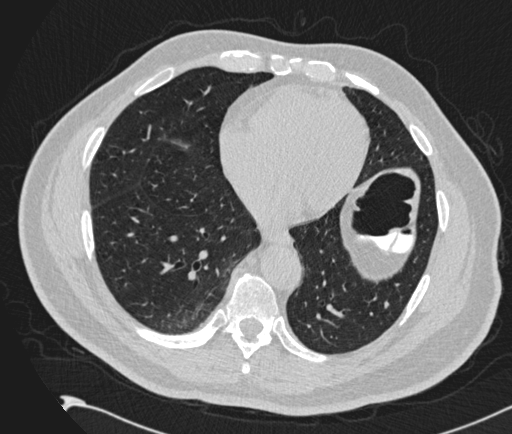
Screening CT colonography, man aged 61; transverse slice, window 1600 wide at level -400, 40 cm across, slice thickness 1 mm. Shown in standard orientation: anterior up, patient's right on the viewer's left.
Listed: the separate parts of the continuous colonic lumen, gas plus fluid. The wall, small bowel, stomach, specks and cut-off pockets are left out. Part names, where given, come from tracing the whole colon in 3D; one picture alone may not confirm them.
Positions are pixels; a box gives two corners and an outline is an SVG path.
Patient supine (lying on the back): fluid settles along the posterior wall.
Height: about 23 cm above the iliac crests. One piece of colon lumen.
1. Descending colon running into the splenic flexure, on the patient's left: x1=353 y1=173 x2=414 y2=252; 3.4 cm wide; fluid fills about 20%, tagged (530 HU), up to 18 mm deep, fluid at x1=358 y1=230 x2=412 y2=252.